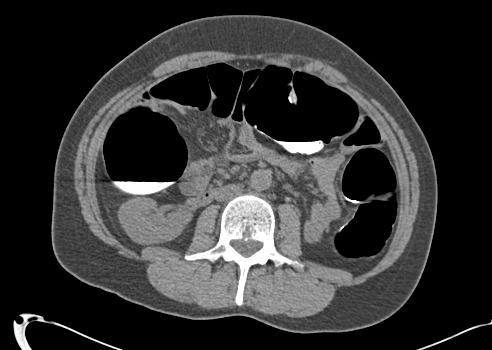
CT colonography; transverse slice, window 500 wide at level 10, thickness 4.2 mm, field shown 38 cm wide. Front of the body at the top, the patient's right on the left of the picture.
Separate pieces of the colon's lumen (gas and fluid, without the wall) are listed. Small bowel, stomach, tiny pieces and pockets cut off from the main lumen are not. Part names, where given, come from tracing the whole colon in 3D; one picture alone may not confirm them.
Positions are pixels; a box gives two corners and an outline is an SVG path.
The fluid lies against the back wall of the bowel, so the patient is supine (lying on the back).
Level: about 6 cm above the top of the iliac crests. The open lumen of the colon shows in 4 places.
Ascending colon, on the patient's right, at x1=104 y1=114 x2=186 y2=194: 6.0 cm wide, 10% of it is fluid, contrast-tagged, about 640 HU, up to 12 mm deep, fluid at x1=114 y1=180 x2=174 y2=194. Transverse colon, on the patient's left, at outline M269 67L290 72L284 84L289 87L286 99L295 107L299 102L294 86L297 72L300 80L314 77L346 95L356 107L352 125L331 135L316 151L287 149L258 128L255 121L250 123L245 115L250 102L246 97Z: 3.9 cm wide, 10% of it is fluid, tagged (760 HU), up to 12 mm deep, fluid at x1=277 y1=139 x2=323 y2=153. Descending colon, on the patient's left, at x1=336 y1=202 x2=395 y2=256: 3.0 cm wide, gas only. Descending colon, on the patient's left, at x1=343 y1=149 x2=394 y2=199: 3.1 cm wide, gas, with bright residue at its wall.